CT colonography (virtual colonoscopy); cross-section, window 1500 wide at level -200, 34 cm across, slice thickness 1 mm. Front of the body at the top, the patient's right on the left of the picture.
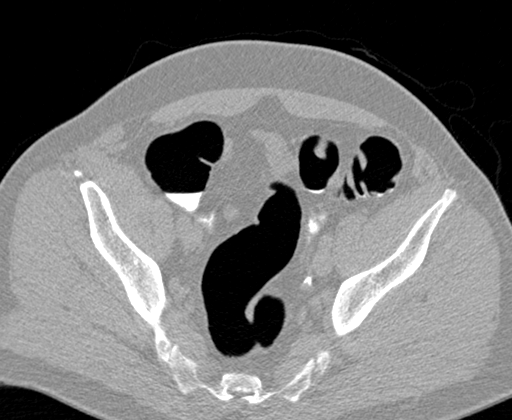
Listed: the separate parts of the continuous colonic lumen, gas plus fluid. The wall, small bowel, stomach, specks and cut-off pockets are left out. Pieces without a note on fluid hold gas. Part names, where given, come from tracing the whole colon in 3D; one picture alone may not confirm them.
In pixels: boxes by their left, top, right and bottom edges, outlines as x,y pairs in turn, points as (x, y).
The fluid lies against the back wall of the bowel, so the patient is supine (face up).
Height: about 10 cm below the iliac crests. 4 separate pieces of colon lumen.
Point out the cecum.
On the patient's right, outline (204,121,219,128,221,152,212,162,197,157,209,166,209,170,197,205,188,211,165,194,147,166,146,155,157,138), 3.3 cm wide, 10% of it is fluid, tagged (1030 HU), up to 14 mm deep, fluid at (l=165, t=191, r=201, b=211).
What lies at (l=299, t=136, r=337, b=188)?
Sigmoid colon, 1.9 cm wide.
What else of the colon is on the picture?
Stretch from the rectum to the sigmoid colon, near the midline, outline (274,184,293,191,300,211,298,235,288,261,250,297,243,313,251,325,255,307,262,298,279,300,283,309,281,327,265,346,255,340,245,352,225,354,216,346,209,329,203,275,218,246,260,223,259,213,277,191,272,187), 3.9 cm wide.
Sigmoid colon, on the patient's left, (l=353, t=137, r=400, b=194), 2.1 cm wide.
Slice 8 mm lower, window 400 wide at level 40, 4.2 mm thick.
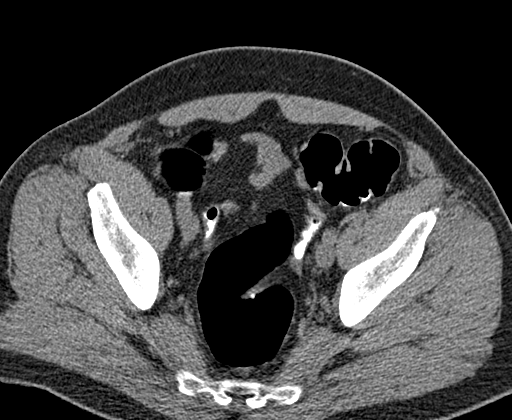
The open lumen of the colon shows in 3 places.
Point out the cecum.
On the patient's right, (l=168, t=153, r=202, b=187), 1.8 cm wide.
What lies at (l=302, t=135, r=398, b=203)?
Sigmoid colon, 2.1 cm wide, gas, with bright residue at its wall.
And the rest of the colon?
Rectum near the sigmoid colon, near the midline, (l=198, t=217, r=292, b=364), 4.0 cm wide.
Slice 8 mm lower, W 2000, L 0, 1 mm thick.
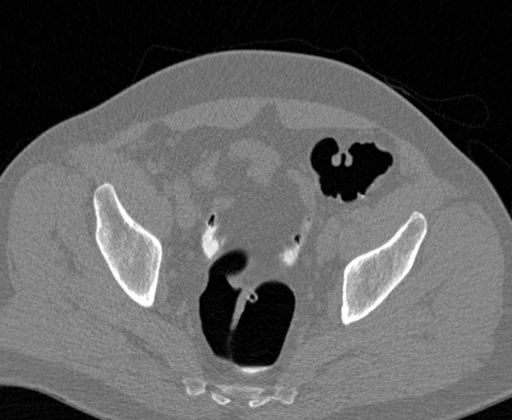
The open lumen of the colon shows in 2 places.
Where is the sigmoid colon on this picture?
On the patient's left, outline (327,138,333,139,337,146,337,151,330,156,330,164,334,167,341,164,342,154,343,164,346,167,352,165,353,156,349,149,355,143,372,143,379,151,391,156,391,163,372,179,363,193,358,190,356,196,350,200,344,200,339,192,335,196,325,194,321,188,321,176,313,167,311,158,316,145), 2.1 cm wide.
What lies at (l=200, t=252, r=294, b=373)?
Rectum near the sigmoid colon, 3.3 cm wide, 5% of it is fluid, tagged bright, near 470 HU, up to 7 mm deep, fluid at (l=237, t=364, r=271, b=373).